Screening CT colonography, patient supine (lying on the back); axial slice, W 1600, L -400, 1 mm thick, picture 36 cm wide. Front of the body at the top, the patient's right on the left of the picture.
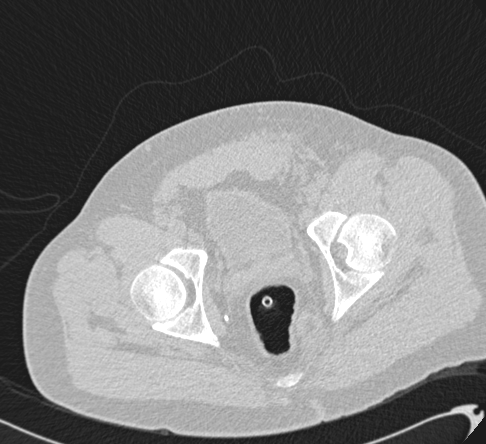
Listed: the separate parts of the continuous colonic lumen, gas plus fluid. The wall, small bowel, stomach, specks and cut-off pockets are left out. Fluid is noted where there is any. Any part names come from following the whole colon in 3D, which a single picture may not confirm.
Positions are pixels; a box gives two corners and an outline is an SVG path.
Height: about 12 cm below the iliac crests. Colon lumen: one piece.
| Part | Place | Width |
| --- | --- | --- |
| rectum | x1=250 y1=286 x2=293 y2=353 | 3.0 cm |